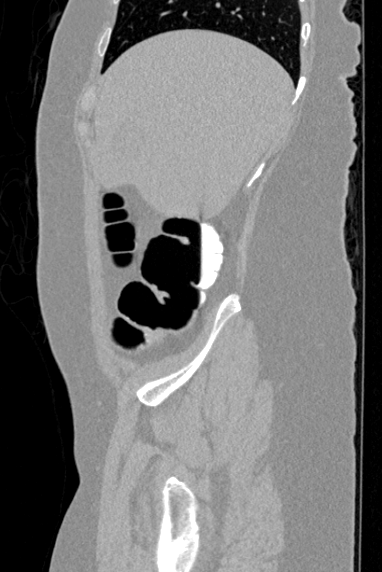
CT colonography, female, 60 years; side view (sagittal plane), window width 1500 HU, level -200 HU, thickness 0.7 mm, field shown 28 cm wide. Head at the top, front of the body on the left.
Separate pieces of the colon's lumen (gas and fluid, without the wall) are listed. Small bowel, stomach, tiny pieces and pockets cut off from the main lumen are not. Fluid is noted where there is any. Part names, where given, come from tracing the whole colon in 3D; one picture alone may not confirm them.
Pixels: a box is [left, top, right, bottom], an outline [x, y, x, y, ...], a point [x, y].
The fluid lies against the posterior wall of the bowel, so the patient is supine.
The plane lies 10 cm right of the midline. 6 separate pieces of colon lumen.
| Part | Place | Width | Content |
| --- | --- | --- | --- |
| transverse colon | [103, 193, 122, 208] | 1.0 cm | gas |
| transverse colon | [105, 209, 126, 222] | 0.8 cm | gas |
| transverse colon | [106, 222, 136, 251] | 1.9 cm | gas |
| cecum | [113, 318, 143, 347] | 1.6 cm | gas |
| transverse colon | [114, 253, 131, 265] | 0.8 cm | gas |
| stretch from the ascending colon to the cecum | outline [169, 219, 212, 227, 222, 243, 222, 261, 214, 282, 203, 290, 203, 302, 191, 310, 183, 325, 176, 329, 160, 325, 151, 328, 124, 314, 118, 303, 130, 282, 145, 285, 161, 305, 166, 304, 164, 297, 171, 297, 148, 281, 141, 269, 151, 239, 163, 235, 182, 245, 190, 244, 188, 236, 163, 230] | 3.9 cm | 20% of it is fluid, tagged (760 HU), up to 20 mm deep, fluid at [196, 223, 222, 303] |